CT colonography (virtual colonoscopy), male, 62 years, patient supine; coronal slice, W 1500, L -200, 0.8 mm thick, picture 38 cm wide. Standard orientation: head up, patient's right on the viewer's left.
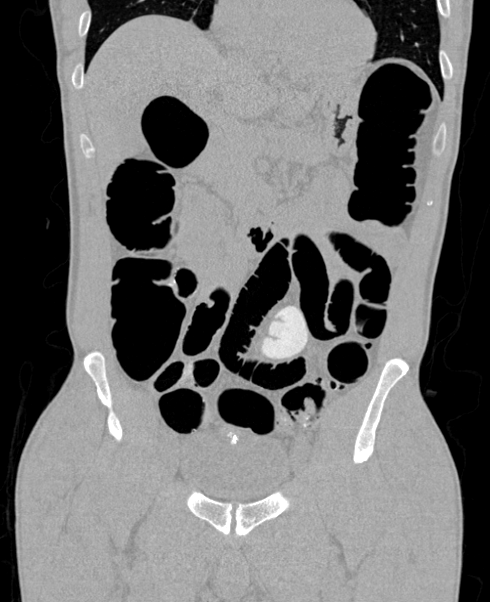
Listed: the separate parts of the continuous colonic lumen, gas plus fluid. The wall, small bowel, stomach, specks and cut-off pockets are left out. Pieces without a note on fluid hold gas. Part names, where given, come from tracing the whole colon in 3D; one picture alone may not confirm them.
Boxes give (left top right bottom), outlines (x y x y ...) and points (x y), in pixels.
The open lumen of the colon shows in 8 places.
| Part | Side | Place | Width |
| --- | --- | --- | --- |
| transverse colon | on the patient's right | (107 159 174 249) | 4.4 cm |
| cecum | on the patient's right | (111 258 185 380) | 5.0 cm |
| right colic (hepatic) flexure | on the patient's right | (142 96 207 167) | 4.4 cm |
| sigmoid colon | on the patient's right | (159 389 203 432) | 3.1 cm |
| sigmoid colon | near the midline | (218 389 273 433) | 2.9 cm |
| sigmoid colon | on the patient's left | outline (307 383 314 386 319 386 320 389 323 391 324 394 318 407 311 396 305 396 303 398 303 410 301 407 295 410 289 410 282 404 282 398 287 392 294 388 302 387) | 1.5 cm |
| sigmoid-descending junction | on the patient's left | (328 343 367 382) | 2.9 cm |
| splenic flexure running into the transverse colon | on the patient's left | (348 63 431 225) | 4.7 cm |